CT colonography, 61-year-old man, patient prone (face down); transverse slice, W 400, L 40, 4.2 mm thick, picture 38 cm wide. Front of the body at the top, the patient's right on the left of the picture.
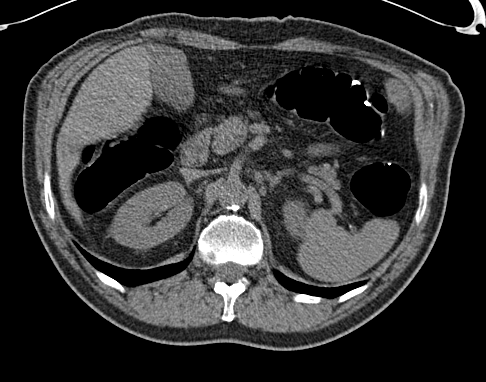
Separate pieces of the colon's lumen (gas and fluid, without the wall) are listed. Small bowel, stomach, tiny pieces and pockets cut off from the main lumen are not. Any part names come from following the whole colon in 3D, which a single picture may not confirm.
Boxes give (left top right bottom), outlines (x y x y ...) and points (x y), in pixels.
Level: about 12 cm above the iliac crests. 6 separate pieces of colon lumen.
1. Right colic (hepatic) flexure, on the patient's right: outline (129 141 139 141 150 148 170 153 170 162 156 170 144 170 142 176 101 207 94 210 83 208 76 194 80 175 111 149); 3.0 cm wide; filled with gas.
2. Transverse colon running into the right colic (hepatic) flexure, on the patient's right: (141 119 177 146); 1.7 cm wide; gas only.
3. Transverse colon, on the patient's left: outline (305 68 319 69 320 78 325 76 325 70 335 79 340 75 348 76 349 90 355 85 362 89 363 104 379 120 378 128 370 138 350 138 331 123 330 114 323 120 306 117 293 103 288 107 277 99 279 82 292 73 302 76); 3.2 cm wide; gas-filled; some tagged residue lies along the wall.
4. Descending colon, on the patient's left: (352 164 408 205); 3.0 cm wide; no fluid.
5. Transverse colon, on the patient's left: (374 98 385 111); 0.7 cm wide; gas-filled, no fluid.
6. Descending colon, on the patient's left: (376 202 400 213); 0.6 cm wide; gas only.